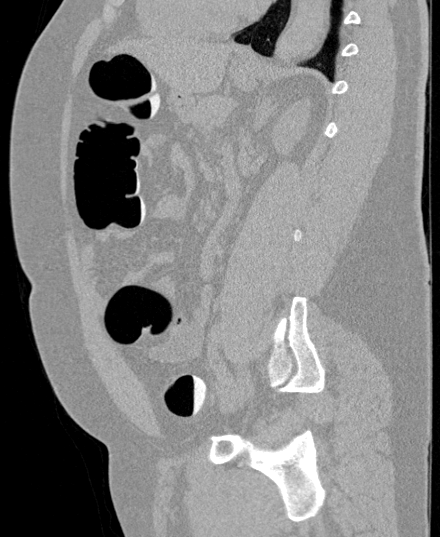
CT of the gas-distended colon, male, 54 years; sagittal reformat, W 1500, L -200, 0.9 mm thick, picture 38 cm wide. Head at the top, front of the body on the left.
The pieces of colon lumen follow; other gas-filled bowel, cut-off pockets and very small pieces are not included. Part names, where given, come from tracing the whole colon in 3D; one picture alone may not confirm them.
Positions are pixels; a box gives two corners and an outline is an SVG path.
The fluid lies against the posterior wall of the bowel, so the patient is supine (face up).
The plane lies 3 cm left of the midline. The open lumen of the colon shows in 4 places.
1. Transverse colon: x1=74 y1=123 x2=139 y2=228; 5.0 cm wide; gas, with bright residue at its wall.
2. Transverse colon: outline M119 55L134 58L154 76L159 101L152 116L138 117L131 109L149 100L147 92L134 98L111 100L99 96L90 85L93 65L101 60L107 62Z; 3.7 cm wide; about 10% fluid, tagged (420 HU), up to 10 mm deep, fluid at x1=148 y1=76 x2=159 y2=116.
3. Sigmoid colon: x1=105 y1=286 x2=171 y2=343; 3.7 cm wide; gas only.
4. Sigmoid colon: x1=165 y1=375 x2=206 y2=415; 3.0 cm wide; 30% of it is fluid, tagged bright, near 520 HU, up to 14 mm deep, fluid at x1=191 y1=376 x2=206 y2=414.